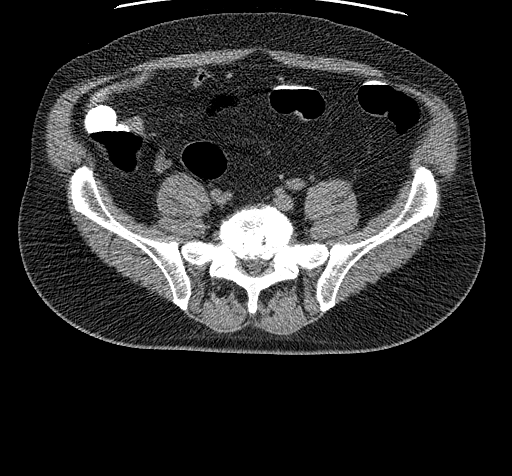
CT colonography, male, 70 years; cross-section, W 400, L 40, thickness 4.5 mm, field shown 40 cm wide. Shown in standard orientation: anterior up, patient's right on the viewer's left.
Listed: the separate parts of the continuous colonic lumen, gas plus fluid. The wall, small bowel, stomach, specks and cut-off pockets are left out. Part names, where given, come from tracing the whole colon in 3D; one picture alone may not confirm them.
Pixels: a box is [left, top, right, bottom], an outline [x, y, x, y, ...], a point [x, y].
The fluid lies against the anterior wall of the bowel, so the patient is prone.
The slice lies about 3 cm below the top of the iliac crests. Colon lumen: 4 pieces.
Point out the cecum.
On the patient's right, outline [101, 105, 110, 108, 114, 113, 115, 123, 127, 128, 129, 130, 127, 134, 131, 138, 136, 138, 134, 139, 136, 140, 135, 147, 128, 152, 133, 159, 131, 167, 125, 168, 121, 166, 113, 156, 112, 153, 115, 149, 112, 145, 113, 143, 100, 139, 93, 131, 93, 110], 1.8 cm wide, about 45% fluid, tagged (1050 HU), up to 23 mm deep, fluid at [93, 105, 129, 133].
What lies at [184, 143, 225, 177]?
Sigmoid colon, 2.5 cm wide, no fluid.
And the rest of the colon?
Sigmoid colon, on the patient's left, [271, 86, 323, 116], 1.8 cm wide, about 5% fluid, contrast-tagged, about 720 HU, up to 4 mm deep, fluid at [277, 86, 294, 90].
Sigmoid-descending junction, on the patient's left, outline [377, 85, 392, 89, 395, 96, 401, 94, 413, 104, 416, 110, 416, 118, 411, 125, 408, 127, 407, 125, 404, 126, 400, 121, 389, 117, 392, 110, 391, 104, 381, 113, 364, 108, 359, 99, 360, 89], 2.0 cm wide, gas-filled; some tagged residue lies along the wall.